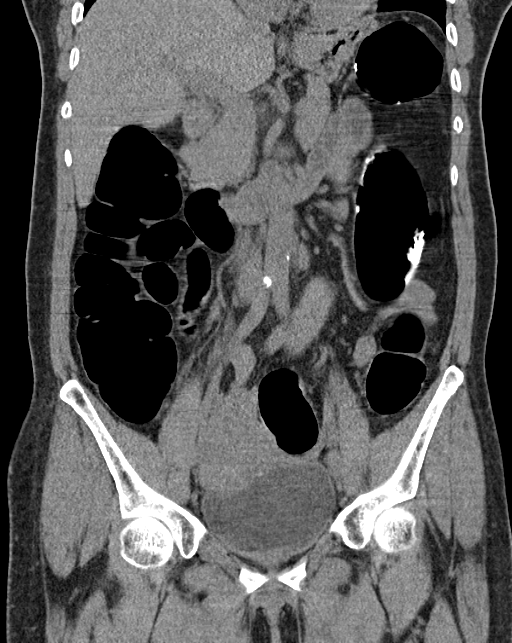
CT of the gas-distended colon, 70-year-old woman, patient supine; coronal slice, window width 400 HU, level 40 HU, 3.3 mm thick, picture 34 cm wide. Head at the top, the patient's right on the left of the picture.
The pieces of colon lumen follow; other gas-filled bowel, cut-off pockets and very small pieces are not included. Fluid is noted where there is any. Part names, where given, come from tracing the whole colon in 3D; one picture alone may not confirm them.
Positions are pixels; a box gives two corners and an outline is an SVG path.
Colon lumen: 8 pieces.
| Part | Side | Place | Width | Content |
| --- | --- | --- | --- | --- |
| ascending colon near the cecum | on the patient's right | outline M86 255L114 263L125 273L120 277L134 285V302L153 303L168 315L167 330L147 335L146 340L151 344L169 340L173 344L174 371L156 410L144 420H130L119 414L104 398L103 384L92 379L86 369L79 340L80 325L84 322L93 326L104 317L94 312L79 313L75 304L77 291L109 288L119 281L78 282L76 268Z | 4.5 cm | gas |
| ascending colon | on the patient's right | x1=86 y1=234 x2=121 y2=254 | 1.1 cm | gas |
| ascending colon | on the patient's right | outline M133 128L151 135L168 153L174 168L164 169L161 177L175 181L180 198L177 208L165 217L138 215L137 227L130 235H112L93 229L87 213L94 203L122 211L117 203L97 194V185L112 141Z | 4.0 cm | gas |
| sigmoid colon | near the midline | x1=260 y1=371 x2=316 y2=451 | 2.9 cm | gas |
| transverse colon | on the patient's left | x1=356 y1=155 x2=427 y2=298 | 4.5 cm | about 5% fluid, contrast-tagged, about 600 HU, fluid at x1=402 y1=226 x2=425 y2=261 |
| splenic flexure | on the patient's left | x1=357 y1=24 x2=441 y2=98 | 4.5 cm | gas |
| junction of the sigmoid and descending colon | on the patient's left | x1=367 y1=354 x2=424 y2=411 | 3.3 cm | gas |
| junction of the sigmoid and descending colon | on the patient's left | x1=384 y1=320 x2=421 y2=351 | 1.8 cm | gas |